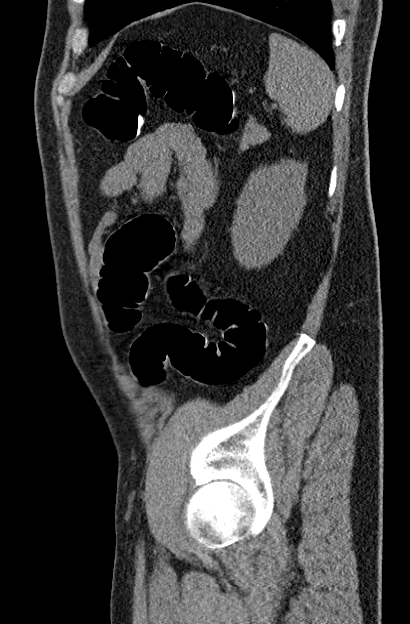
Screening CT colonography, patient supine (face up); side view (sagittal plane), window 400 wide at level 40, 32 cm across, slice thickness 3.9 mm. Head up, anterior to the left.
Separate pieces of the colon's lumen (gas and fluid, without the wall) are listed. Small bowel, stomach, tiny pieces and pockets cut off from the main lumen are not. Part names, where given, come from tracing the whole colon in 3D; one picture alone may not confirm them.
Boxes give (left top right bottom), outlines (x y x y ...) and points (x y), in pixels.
The plane lies 10 cm left of the midline. Colon lumen: 6 pieces.
| Part | Place | Width | Content |
| --- | --- | --- | --- |
| left colic (splenic) flexure running into the transverse colon | outline (119 59 123 60 140 86 144 106 142 112 138 110 136 113 135 134 126 139 107 135 86 121 83 115 88 102 99 96 123 105 128 104 123 97 107 92 103 87 109 81 116 85 120 83 109 76 112 65 123 68 118 62) | 2.6 cm | gas-filled; some tagged residue lies along the wall |
| sigmoid colon | outline (144 215 156 216 170 225 172 248 141 272 146 287 140 300 130 301 135 306 106 303 98 292 100 282 105 278 101 271 107 266 104 259 107 243 123 226) | 3.6 cm | no fluid |
| sigmoid colon | (105 308 139 329) | 1.4 cm | gas only |
| descending colon running into the left colic (splenic) flexure | outline (142 41 158 44 159 55 166 47 179 52 180 59 185 55 195 59 204 73 204 81 211 74 224 81 230 91 231 109 223 128 202 126 196 121 196 109 188 112 184 107 178 111 170 106 166 99 168 89 161 95 151 90 153 83 148 84 125 56 129 47) | 3.1 cm | gas-filled, no fluid |
| stretch from the sigmoid colon to the descending colon | outline (223 303 240 305 245 313 254 311 258 315 255 322 263 326 263 348 252 366 232 379 208 382 185 374 172 363 166 351 159 361 159 379 145 381 135 373 132 347 148 329 159 325 175 325 192 335 198 334 203 338 204 350 214 344 218 359 223 355 220 343 236 349 237 344 225 335 241 324 234 320 219 326 216 322) | 2.6 cm | gas only |
| descending colon | outline (178 277 186 278 184 283 181 285 182 289 191 285 193 290 201 299 202 302 197 309 180 305 178 302 175 292 172 290 173 280) | 1.5 cm | gas-filled, no fluid |